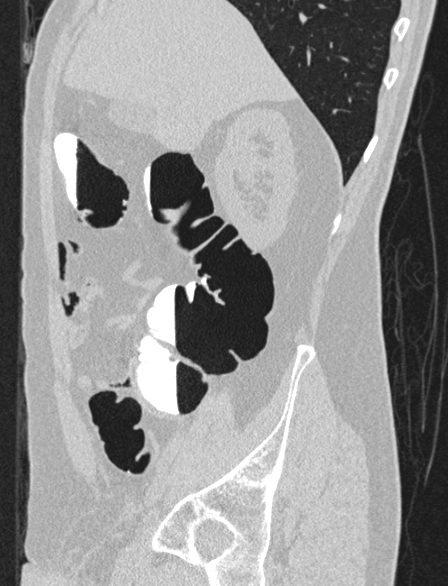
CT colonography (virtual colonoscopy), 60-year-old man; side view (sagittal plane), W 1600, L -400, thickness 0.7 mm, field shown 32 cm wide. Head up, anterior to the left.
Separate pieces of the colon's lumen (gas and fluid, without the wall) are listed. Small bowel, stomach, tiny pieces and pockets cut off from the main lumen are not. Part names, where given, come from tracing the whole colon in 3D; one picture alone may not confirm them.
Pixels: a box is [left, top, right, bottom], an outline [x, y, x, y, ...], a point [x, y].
The fluid lies against the anterior wall of the bowel, so the patient is prone.
The plane lies 9 cm right of the midline. 5 separate pieces of colon lumen.
1. Colonic loop: outline [56, 139, 80, 141, 100, 165, 121, 178, 128, 193, 127, 199, 121, 200, 125, 209, 121, 210, 122, 215, 114, 224, 93, 226, 87, 217, 94, 211, 74, 206, 58, 164, 54, 146]; 3.3 cm wide; 30% of it is fluid, contrast-tagged, about 920 HU, up to 19 mm deep, fluid at [54, 139, 79, 206].
2. Colonic loop: outline [100, 392, 113, 392, 116, 404, 130, 397, 139, 405, 140, 417, 132, 425, 132, 429, 142, 430, 143, 445, 134, 460, 138, 461, 147, 454, 149, 456, 141, 472, 134, 473, 129, 468, 125, 470, 117, 466, 106, 453, 106, 443, 93, 420, 89, 404, 91, 397]; 2.5 cm wide; no fluid.
3. Colonic loop: [137, 361, 206, 413]; 3.6 cm wide; about 65% fluid, tagged (930 HU), up to 31 mm deep, fluid at [137, 361, 180, 413].
4. Colonic loop: outline [167, 153, 190, 156, 203, 176, 200, 188, 206, 187, 212, 203, 212, 211, 194, 219, 189, 227, 195, 228, 212, 217, 223, 221, 209, 237, 190, 249, 182, 246, 175, 227, 189, 208, 189, 200, 175, 208, 159, 208, 166, 222, 156, 220, 153, 210, 148, 209, 147, 167]; 3.6 cm wide; 5% of it is fluid, tagged bright, near 780 HU, up to 6 mm deep, fluid at [145, 165, 152, 209].
5. Colonic loop: outline [228, 225, 237, 234, 221, 249, 226, 250, 240, 239, 251, 255, 259, 254, 271, 274, 273, 298, 263, 317, 267, 331, 262, 348, 245, 359, 228, 348, 236, 361, 235, 367, 229, 372, 207, 373, 167, 341, 145, 338, 153, 335, 147, 313, 158, 294, 171, 285, 183, 287, 191, 304, 194, 300, 189, 298, 186, 286, 192, 282, 211, 295, 215, 303, 226, 303, 219, 296, 221, 288, 210, 289, 207, 280, 211, 275, 199, 275, 202, 263, 196, 263, 195, 256]; 4.2 cm wide; 15% of it is fluid, contrast-tagged, about 990 HU, up to 23 mm deep, fluid at [186, 283, 196, 299] and [145, 285, 176, 347].